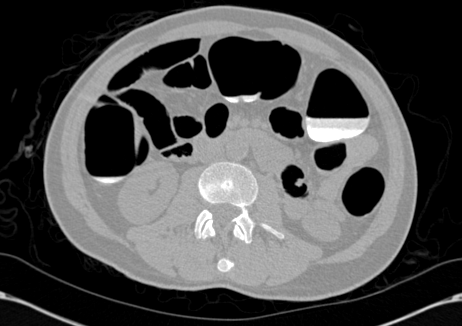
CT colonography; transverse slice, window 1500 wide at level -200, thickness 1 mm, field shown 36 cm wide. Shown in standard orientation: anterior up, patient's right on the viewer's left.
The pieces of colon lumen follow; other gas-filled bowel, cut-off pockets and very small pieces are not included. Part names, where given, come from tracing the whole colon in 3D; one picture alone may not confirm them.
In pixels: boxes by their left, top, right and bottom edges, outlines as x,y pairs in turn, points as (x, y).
The fluid lies against the back wall of the bowel, so the patient is supine (face up).
The slice lies about 5 cm above the top of the iliac crests. Colon lumen: 4 pieces.
Ascending colon, on the patient's right, at (l=85, t=105, r=147, b=182): 3.9 cm wide, about 5% fluid, contrast-tagged, about 440 HU, up to 6 mm deep, fluid at (l=94, t=175, r=122, b=182). Transverse colon, near the midline, at (l=209, t=37, r=300, b=102): 4.8 cm wide, about 5% fluid, tagged bright, near 390 HU, up to 9 mm deep, fluid at (l=226, t=92, r=261, b=102). Transverse colon, on the patient's left, at (l=306, t=69, r=368, b=142): 4.4 cm wide, about 40% fluid, tagged (660 HU), up to 22 mm deep, fluid at (l=306, t=115, r=368, b=142). Descending colon, on the patient's left, at (l=342, t=168, r=383, b=215): 2.8 cm wide, gas-filled, no fluid.